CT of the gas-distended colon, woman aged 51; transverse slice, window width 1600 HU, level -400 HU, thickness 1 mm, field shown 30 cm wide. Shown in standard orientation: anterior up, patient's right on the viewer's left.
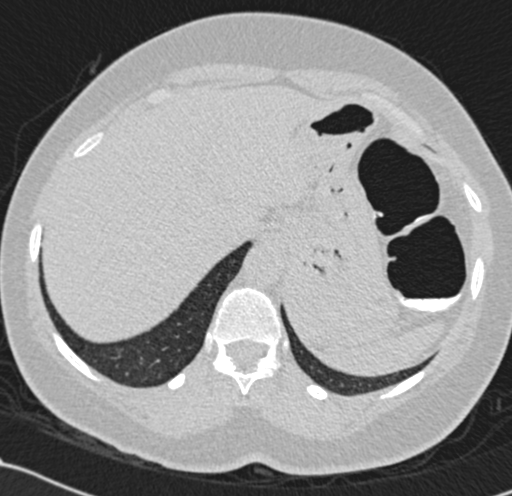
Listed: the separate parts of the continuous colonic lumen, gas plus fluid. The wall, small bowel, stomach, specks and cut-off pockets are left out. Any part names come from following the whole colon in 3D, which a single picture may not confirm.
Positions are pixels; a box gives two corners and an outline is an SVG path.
The fluid lies against the posterior wall of the bowel, so the patient is supine.
Level: about 16 cm above the iliac crests. 2 separate pieces of colon lumen.
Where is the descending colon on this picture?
On the patient's left, x1=388 y1=217 x2=464 y2=310, 4.1 cm wide, 10% of it is fluid, tagged bright, near 630 HU, up to 11 mm deep, fluid at x1=400 y1=292 x2=460 y2=310.
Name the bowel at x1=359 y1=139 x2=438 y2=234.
Left colic (splenic) flexure running into the transverse colon, 3.8 cm wide, gas only.
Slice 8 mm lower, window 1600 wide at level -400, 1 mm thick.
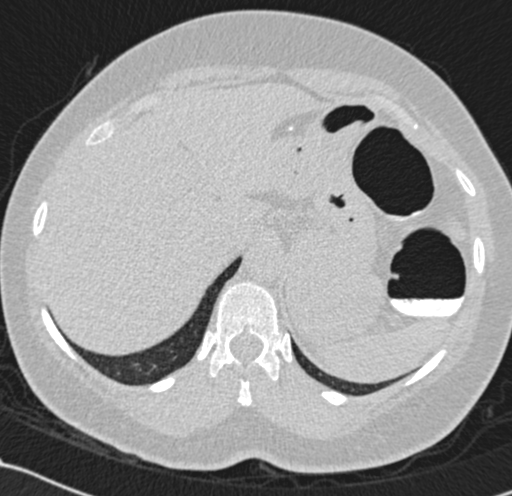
2 separate pieces of colon lumen.
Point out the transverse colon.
On the patient's left, x1=353 y1=127 x2=433 y2=214, 3.9 cm wide, gas-filled, no fluid.
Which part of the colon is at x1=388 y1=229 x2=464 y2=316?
Descending colon near the left colic (splenic) flexure, 3.8 cm wide, 20% of it is fluid, tagged bright, near 620 HU, up to 12 mm deep, fluid at x1=390 y1=296 x2=463 y2=316.
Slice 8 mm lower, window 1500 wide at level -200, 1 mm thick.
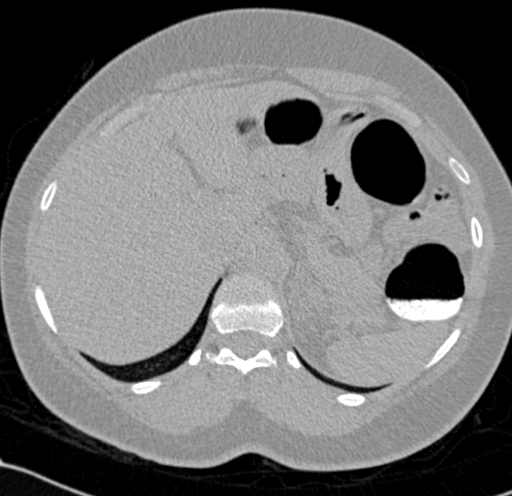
3 separate pieces of colon lumen.
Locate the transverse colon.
Transverse colon running into the right colic (hepatic) flexure, on the patient's left, x1=265 y1=99 x2=321 y2=143, 2.4 cm wide, gas-filled, no fluid; on the patient's left, x1=351 y1=120 x2=424 y2=204, 4.0 cm wide, gas-filled, no fluid.
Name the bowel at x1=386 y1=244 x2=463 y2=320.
Descending colon near the left colic (splenic) flexure, 4.0 cm wide, about 30% fluid, contrast-tagged, about 640 HU, up to 15 mm deep, fluid at x1=388 y1=296 x2=461 y2=320.